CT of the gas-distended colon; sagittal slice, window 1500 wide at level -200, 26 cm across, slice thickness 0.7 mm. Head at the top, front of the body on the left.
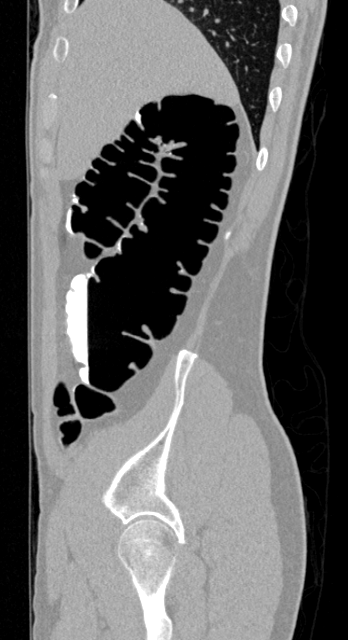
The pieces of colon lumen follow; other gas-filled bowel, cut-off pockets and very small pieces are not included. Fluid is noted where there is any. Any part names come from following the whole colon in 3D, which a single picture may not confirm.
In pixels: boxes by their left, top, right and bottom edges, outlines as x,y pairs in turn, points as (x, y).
The fluid lies against the front wall of the bowel, so the patient is prone (lying on the front).
The plane lies 9 cm right of the midline. Colon lumen: 2 pieces.
Stretch from the transverse colon to the cecum at outline (188,95,228,107,234,119,225,124,238,128,234,150,225,153,234,156,235,165,221,173,230,179,229,189,218,190,227,195,226,205,209,204,221,219,202,219,217,226,216,234,208,243,196,240,207,251,195,274,175,262,177,274,188,277,190,285,185,291,168,289,185,296,169,333,155,337,146,323,140,329,148,338,120,332,150,348,147,362,139,367,130,361,133,374,116,389,85,384,67,333,71,281,102,259,122,254,118,242,133,237,133,225,148,232,143,207,153,197,165,205,159,192,169,191,160,180,177,176,162,169,162,158,182,161,172,150,188,143,164,142,159,134,147,138,157,151,140,149,154,160,137,162,156,175,150,181,126,172,149,190,137,207,124,204,133,211,126,226,105,217,122,232,112,246,67,231,68,210,89,209,79,202,76,186,96,184,86,178,88,170,100,174,92,164,96,158,117,164,101,152,111,144,123,153,115,142,121,136,135,141,125,129,132,121,145,129,143,107,156,103,160,111,165,97): 5.5 cm wide, fluid fills about 5%, tagged (920 HU), fluid at (l=66, t=209, r=74, b=233) and (l=65, t=266, r=97, b=384). Transverse colon at (l=85, t=242, r=101, b=258): 1.0 cm wide.